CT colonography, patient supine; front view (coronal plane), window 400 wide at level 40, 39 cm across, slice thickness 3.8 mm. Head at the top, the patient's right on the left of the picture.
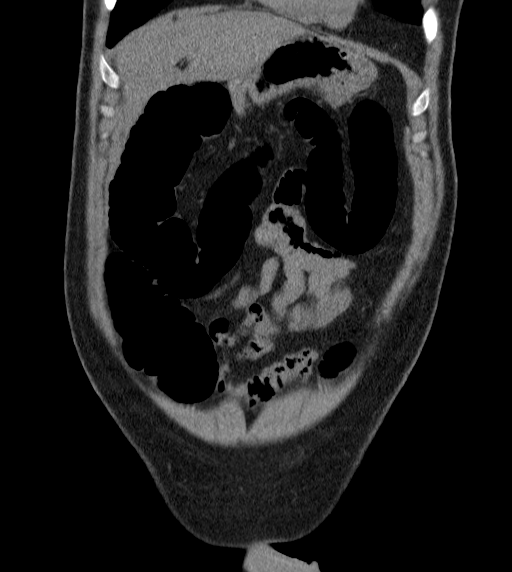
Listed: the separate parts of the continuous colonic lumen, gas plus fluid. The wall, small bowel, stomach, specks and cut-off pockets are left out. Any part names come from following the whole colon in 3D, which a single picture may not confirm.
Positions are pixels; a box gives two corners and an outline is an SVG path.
Colon lumen: 5 pieces.
1. Stretch from the ascending colon to the cecum, on the patient's right: outline M131 264L146 272L148 287L162 292L155 302L165 298L176 301V307L185 309L192 317L191 324L203 329L216 364L215 379L207 394L191 399L178 397L164 386L158 372L149 373L144 363L138 368L129 360L107 274L113 267Z; 4.9 cm wide; gas-filled, no fluid.
2. Ascending colon, on the patient's right: x1=109 y1=256 x2=124 y2=265; 0.6 cm wide; filled with gas.
3. Transverse colon running into the right colic (hepatic) flexure, on the patient's right: outline M202 85H213L225 92L227 114L218 130L204 134L194 131L198 144L189 151L179 179L169 185L174 208L152 224L158 229L171 219L183 222L195 248L192 264L198 266L203 251L199 227L212 192L242 165L253 171L258 182L247 199L241 200L249 212V221L236 259L205 289L181 296L169 292L149 266L138 262L114 238L110 187L123 164L132 130L142 117L148 116L146 109L154 97L175 87L190 89Z; 4.7 cm wide; gas-filled, no fluid.
4. Transverse colon near the left colic (splenic) flexure, on the patient's left: outline M296 100L306 101L319 110L331 133L346 229L350 214L357 213L353 208L357 183L351 152V120L362 107L372 106L387 121L394 154L393 206L382 234L368 248L342 249L317 232L311 223L307 211L308 175L313 166L312 154L324 140L316 139L318 130L306 136L299 129V107L289 116L288 107Z; 3.2 cm wide; gas-filled, no fluid.
5. Sigmoid colon, on the patient's left: outline M344 347L349 353V358L342 366L338 368L331 366L326 359V356L333 351L341 350Z; 1.2 cm wide; filled with gas.